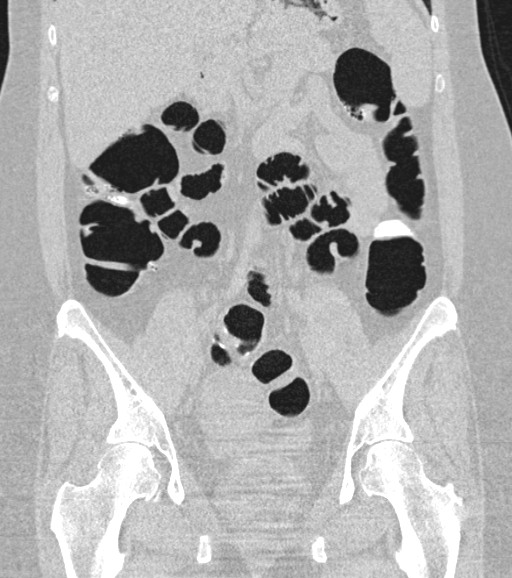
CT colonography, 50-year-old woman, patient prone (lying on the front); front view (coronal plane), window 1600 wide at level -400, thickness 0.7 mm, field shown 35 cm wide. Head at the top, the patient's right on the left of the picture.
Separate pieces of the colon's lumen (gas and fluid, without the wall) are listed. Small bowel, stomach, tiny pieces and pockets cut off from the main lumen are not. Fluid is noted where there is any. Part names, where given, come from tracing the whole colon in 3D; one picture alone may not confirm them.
Positions are pixels; a box gives two corners and an outline is an SVG path.
11 separate pieces of colon lumen.
Ascending colon, on the patient's right, at x1=80 y1=201 x2=162 y2=269: 3.2 cm wide, gas, with bright residue at its wall. Ascending colon, on the patient's right, at x1=86 y1=264 x2=137 y2=294: 1.8 cm wide. Hepatic flexure, on the patient's right, at outline M146 124L158 129L173 148L177 171L168 182L159 183L160 179L156 177L150 185L139 190L120 191L118 186L97 175L90 166L122 137L145 133Z: 3.6 cm wide. Sigmoid colon, near the midline, at x1=212 y1=345 x2=228 y2=364: 0.8 cm wide. Sigmoid colon, near the midline, at x1=224 y1=305 x2=263 y2=341: 2.1 cm wide. Sigmoid colon, near the midline, at outline M273 350L284 352L289 356L291 362L287 369L265 383L262 382L252 370L258 359L267 352Z: 1.7 cm wide. Sigmoid colon, near the midline, at x1=269 y1=378 x2=308 y2=414: 2.0 cm wide. Splenic flexure, on the patient's left, at x1=334 y1=48 x2=394 y2=120: 3.5 cm wide. Descending colon near the sigmoid colon, on the patient's left, at x1=366 y1=237 x2=425 y2=313: 3.7 cm wide. Descending colon, on the patient's left, at x1=374 y1=220 x2=411 y2=236: 1.1 cm wide, fluid-filled, almost no gas, tagged bright, near 800 HU. Transverse colon near the splenic flexure, on the patient's left, at outline M404 117L408 120L410 128L401 135L411 137L415 143V149L411 154L416 157L419 170L415 178L420 179L423 186L421 204L418 206L416 216L401 208L402 206L389 192L387 184L388 173L397 163L388 158L384 143Z: 2.0 cm wide.